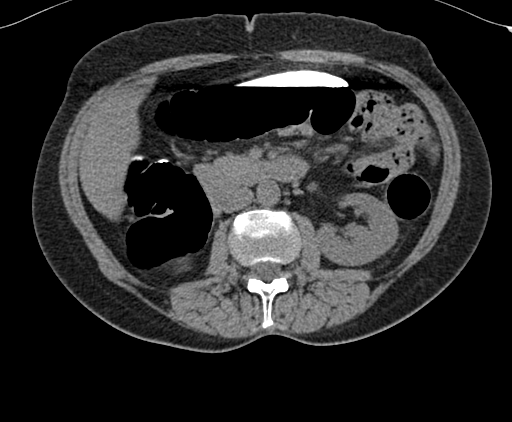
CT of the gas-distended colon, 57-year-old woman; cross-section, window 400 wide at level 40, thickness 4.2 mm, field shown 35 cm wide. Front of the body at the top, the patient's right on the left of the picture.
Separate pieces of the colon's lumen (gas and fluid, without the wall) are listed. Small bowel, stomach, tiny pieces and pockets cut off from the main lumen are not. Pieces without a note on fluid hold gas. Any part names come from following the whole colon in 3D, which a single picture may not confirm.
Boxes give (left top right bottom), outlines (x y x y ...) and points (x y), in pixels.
Patient prone: fluid settles along the front wall.
The slice lies about 7 cm above the iliac crests. Colon lumen: 4 pieces.
1. Hepatic flexure, on the patient's right: (127 164 210 263); 2.8 cm wide.
2. Transverse colon, on the patient's right: (160 107 171 128); 0.6 cm wide.
3. Transverse colon, across the midline: (172 71 353 139); 3.5 cm wide; 15% of it is fluid, tagged (870 HU), up to 13 mm deep, fluid at (237 71 347 89).
4. Descending colon, on the patient's left: (389 176 428 217); 2.6 cm wide.